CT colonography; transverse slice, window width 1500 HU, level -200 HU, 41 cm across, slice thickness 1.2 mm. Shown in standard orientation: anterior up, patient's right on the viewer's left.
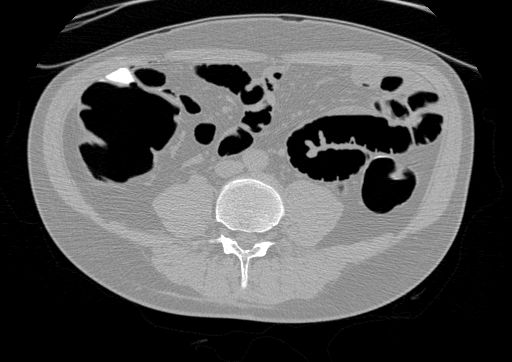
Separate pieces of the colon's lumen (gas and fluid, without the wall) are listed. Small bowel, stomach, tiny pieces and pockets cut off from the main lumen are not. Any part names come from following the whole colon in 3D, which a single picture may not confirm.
Positions are pixels; a box gives two corners and an outline is an SVG path.
Position: prone, as the fluid layers on the front side.
The slice lies about 1 cm above the iliac crests. The open lumen of the colon shows in 2 places.
Stretch from the ascending colon to the cecum, on the patient's right, at x1=80 y1=68 x2=178 y2=181: 5.2 cm wide, 5% of it is fluid, contrast-tagged, about 830 HU, up to 16 mm deep, fluid at x1=90 y1=68 x2=133 y2=87. Descending colon near the sigmoid colon, on the patient's left, at x1=362 y1=158 x2=414 y2=212: 2.9 cm wide, gas-filled, no fluid.